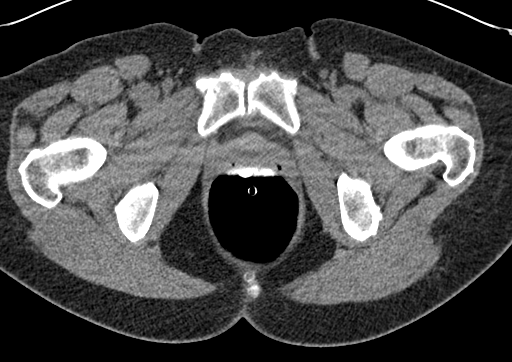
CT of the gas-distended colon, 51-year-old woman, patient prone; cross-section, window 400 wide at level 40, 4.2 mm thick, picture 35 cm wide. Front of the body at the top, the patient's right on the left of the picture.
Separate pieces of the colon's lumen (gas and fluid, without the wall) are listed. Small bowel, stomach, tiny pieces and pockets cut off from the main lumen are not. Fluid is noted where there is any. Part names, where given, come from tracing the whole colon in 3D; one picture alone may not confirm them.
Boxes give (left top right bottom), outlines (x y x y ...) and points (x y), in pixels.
Height: about 18 cm below the top of the iliac crests. The open lumen of the colon shows in one place.
1. Rectum, near the midline: (211 178 296 256); 5.2 cm wide.